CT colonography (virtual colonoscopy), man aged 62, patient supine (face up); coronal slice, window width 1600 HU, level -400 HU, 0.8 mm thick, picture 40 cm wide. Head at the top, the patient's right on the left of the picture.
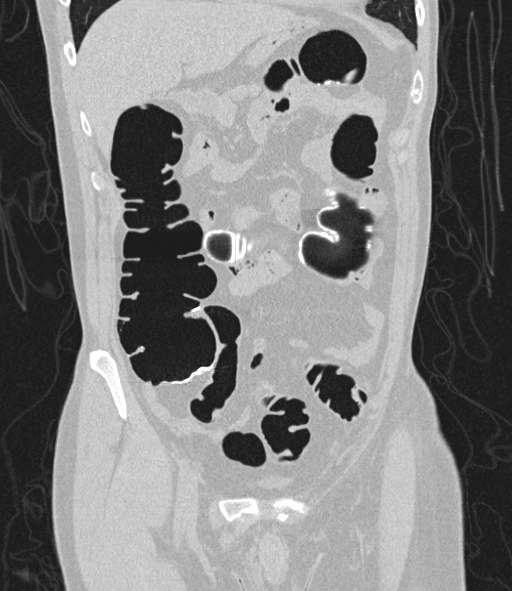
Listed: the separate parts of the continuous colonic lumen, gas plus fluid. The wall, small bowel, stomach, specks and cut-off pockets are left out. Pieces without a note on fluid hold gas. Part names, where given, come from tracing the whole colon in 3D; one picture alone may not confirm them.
Pixels: a box is [left, top, right, bottom], an outline [x, y, x, y, ...], a point [x, y].
Colon lumen: 9 pieces.
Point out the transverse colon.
Near the midline, [205, 230, 251, 262], 2.5 cm wide, both gas and fluid; on the patient's left, outline [277, 60, 283, 60, 290, 69, 292, 74, 283, 82, 280, 88, 272, 89, 265, 83, 265, 77], 1.5 cm wide; left colic (splenic) flexure running into the transverse colon, on the patient's left, [299, 30, 365, 82], 3.7 cm wide; on the patient's left, [299, 196, 372, 277], 3.0 cm wide, gas-filled; some tagged residue lies along the wall.
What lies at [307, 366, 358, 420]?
Sigmoid colon, 2.0 cm wide.
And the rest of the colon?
Stretch from the right colic (hepatic) flexure to the cecum, on the patient's right, outline [147, 104, 173, 115, 181, 126, 180, 133, 170, 133, 181, 141, 179, 158, 166, 162, 160, 173, 171, 170, 161, 183, 175, 180, 179, 186, 178, 197, 164, 200, 163, 209, 180, 204, 188, 212, 165, 226, 193, 221, 202, 231, 200, 247, 176, 257, 201, 255, 196, 264, 209, 267, 216, 279, 205, 297, 182, 293, 198, 302, 183, 317, 204, 320, 213, 334, 210, 369, 156, 384, 141, 378, 130, 360, 146, 348, 141, 344, 127, 352, 118, 331, 119, 320, 131, 319, 119, 314, 122, 299, 135, 300, 140, 293, 121, 289, 122, 278, 133, 275, 122, 270, 123, 263, 141, 259, 125, 257, 124, 242, 129, 231, 143, 234, 150, 228, 126, 223, 124, 213, 138, 210, 126, 203, 144, 200, 124, 198, 126, 188, 117, 185, 121, 179, 111, 168, 119, 118, 134, 107, 146, 110], 4.7 cm wide, under 5% fluid, tagged bright, near 1970 HU, fluid at [196, 365, 211, 371].
Sigmoid colon, near the midline, [223, 432, 265, 465], 2.3 cm wide.
Sigmoid colon, on the patient's left, outline [281, 398, 300, 400, 304, 405, 301, 412, 307, 416, 305, 423, 290, 424, 287, 427, 291, 433, 302, 429, 306, 429, 309, 433, 306, 444, 294, 459, 283, 458, 294, 455, 287, 447, 275, 452, 268, 443, 262, 428, 262, 421, 267, 415, 281, 416, 285, 414, 283, 409, 270, 410], 1.9 cm wide.
Descending colon, on the patient's left, [331, 115, 377, 177], 3.4 cm wide.